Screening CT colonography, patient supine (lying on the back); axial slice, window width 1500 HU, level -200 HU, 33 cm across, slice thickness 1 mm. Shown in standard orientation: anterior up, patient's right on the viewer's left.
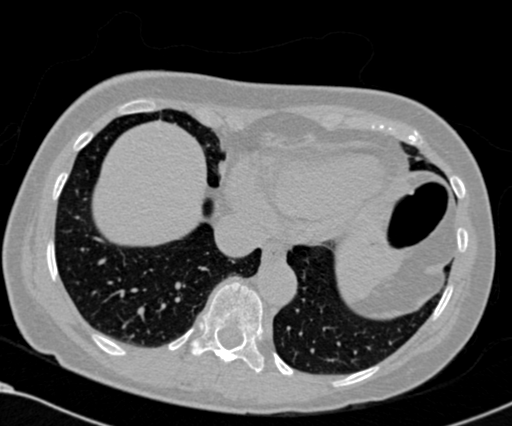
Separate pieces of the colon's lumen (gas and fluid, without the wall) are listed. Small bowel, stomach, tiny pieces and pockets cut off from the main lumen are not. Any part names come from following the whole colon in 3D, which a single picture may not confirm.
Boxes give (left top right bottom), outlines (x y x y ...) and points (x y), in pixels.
The slice lies about 18 cm above the iliac crests. The open lumen of the colon shows in one place.
1. Splenic flexure, on the patient's left: (388 183 447 247); 2.7 cm wide; gas only.